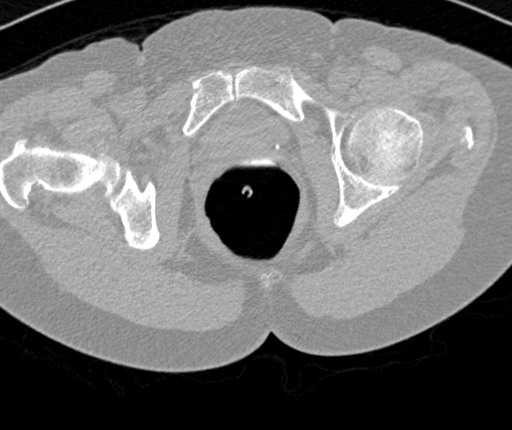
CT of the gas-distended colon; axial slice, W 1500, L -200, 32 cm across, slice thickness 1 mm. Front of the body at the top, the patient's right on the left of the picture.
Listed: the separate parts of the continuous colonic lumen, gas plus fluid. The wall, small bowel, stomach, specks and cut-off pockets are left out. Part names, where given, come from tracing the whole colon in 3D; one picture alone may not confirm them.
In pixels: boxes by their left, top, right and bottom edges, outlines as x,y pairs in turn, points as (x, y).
Patient prone (face down): fluid settles along the anterior wall.
Height: about 15 cm below the top of the iliac crests. The open lumen of the colon shows in one place.
1. Rectum, near the midline: (l=205, t=159, r=298, b=258); 5.4 cm wide; fluid fills about 5%, contrast-tagged, about 300 HU, up to 6 mm deep, fluid at (l=231, t=159, r=276, b=168).
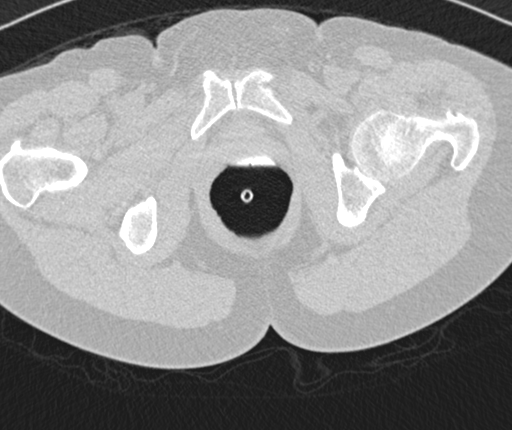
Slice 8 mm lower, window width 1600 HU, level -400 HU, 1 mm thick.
Colon lumen: one piece.
1. Rectum, near the midline: (l=210, t=156, r=291, b=235); 4.7 cm wide; fluid fills about 10%, contrast-tagged, about 530 HU, up to 8 mm deep, fluid at (l=229, t=156, r=276, b=167).
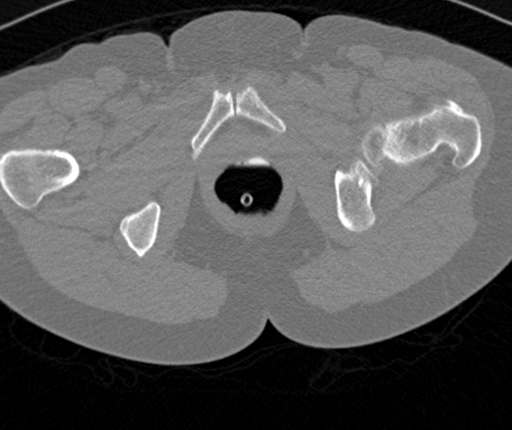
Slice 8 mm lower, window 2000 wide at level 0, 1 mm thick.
Colon lumen: one piece.
1. Rectum, near the midline: (l=215, t=157, r=281, b=212); 3.3 cm wide; fluid fills about 15%, tagged (350 HU), up to 8 mm deep, fluid at (l=231, t=157, r=273, b=168).